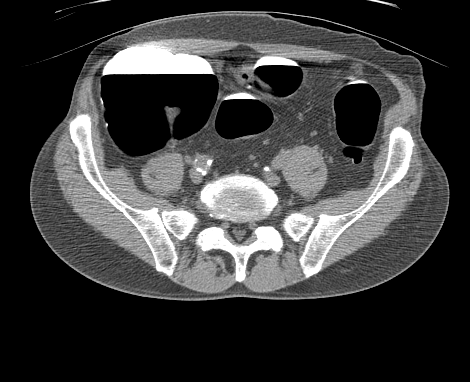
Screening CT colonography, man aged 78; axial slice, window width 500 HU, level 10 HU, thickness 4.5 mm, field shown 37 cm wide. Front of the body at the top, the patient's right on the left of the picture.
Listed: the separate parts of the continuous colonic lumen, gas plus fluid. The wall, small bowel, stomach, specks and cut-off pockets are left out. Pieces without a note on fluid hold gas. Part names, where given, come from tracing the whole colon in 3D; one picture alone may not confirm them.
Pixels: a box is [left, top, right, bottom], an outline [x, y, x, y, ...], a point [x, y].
Position: prone (face down), as the fluid layers on the front side.
Height: about 4 cm below the top of the iliac crests. The open lumen of the colon shows in 5 places.
| Part | Side | Place | Width | Content |
| --- | --- | --- | --- | --- |
| colon | on the patient's right | [102, 47, 216, 153] | 5.3 cm | 25% of it is fluid, contrast-tagged, about 880 HU, up to 24 mm deep, fluid at [103, 47, 213, 77] |
| colon | near the midline | [216, 94, 271, 137] | 3.2 cm | 10% of it is fluid, tagged bright, near 660 HU, up to 5 mm deep, fluid at [225, 94, 255, 100] |
| colon | on the patient's left | [255, 57, 300, 94] | 2.4 cm | fluid fills about 30%, contrast-tagged, about 610 HU, up to 10 mm deep, fluid at [255, 57, 296, 69] |
| colon | on the patient's left | [335, 80, 379, 143] | 3.4 cm | a little fluid, tagged bright, near 430 HU, up to 4 mm deep, fluid at [351, 80, 365, 84] |
| colon | on the patient's left | [348, 149, 360, 162] | 0.6 cm | gas |